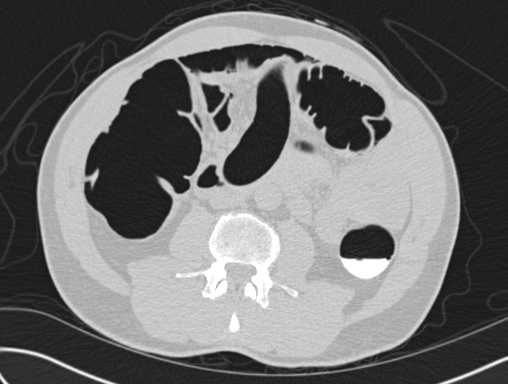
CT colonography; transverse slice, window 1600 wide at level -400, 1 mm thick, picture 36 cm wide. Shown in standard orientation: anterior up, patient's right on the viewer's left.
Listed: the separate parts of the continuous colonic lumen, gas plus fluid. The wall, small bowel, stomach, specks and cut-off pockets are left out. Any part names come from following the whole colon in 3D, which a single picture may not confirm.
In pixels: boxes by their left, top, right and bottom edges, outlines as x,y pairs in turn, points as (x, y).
Position: supine, as the fluid layers on the posterior side.
Level: about 4 cm above the top of the iliac crests. 3 separate pieces of colon lumen.
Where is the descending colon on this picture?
On the patient's left, (l=341, t=226, r=393, b=278), 3.4 cm wide, fluid fills about 35%, tagged bright, near 610 HU, up to 16 mm deep, fluid at (l=342, t=256, r=389, b=278).
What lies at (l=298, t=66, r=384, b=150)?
Transverse colon, 3.4 cm wide, gas-filled, no fluid.
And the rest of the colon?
Cecum near the ascending colon, on the patient's right, outline (165,60,177,63,186,78,191,107,189,111,175,111,197,132,199,158,192,173,182,175,189,184,182,192,177,192,164,177,155,176,171,199,170,208,154,232,143,237,125,237,111,227,86,197,85,183,89,182,91,190,100,171,97,167,86,174,87,159,96,139,109,132,121,107,129,102,125,98,130,87,145,71), 5.3 cm wide, gas only.